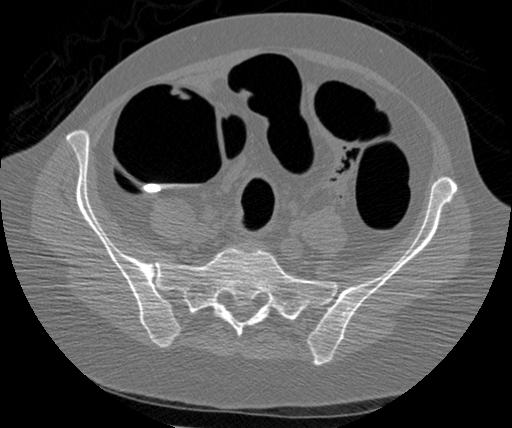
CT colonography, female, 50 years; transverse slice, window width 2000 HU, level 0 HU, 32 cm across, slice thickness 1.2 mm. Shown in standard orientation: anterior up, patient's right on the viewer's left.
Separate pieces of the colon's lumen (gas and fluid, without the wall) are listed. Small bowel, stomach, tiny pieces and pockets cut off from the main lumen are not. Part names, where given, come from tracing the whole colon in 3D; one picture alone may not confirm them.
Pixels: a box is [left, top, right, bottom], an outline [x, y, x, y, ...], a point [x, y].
The fluid lies against the back wall of the bowel, so the patient is supine (face up).
The slice lies about 4 cm below the top of the iliac crests. 7 separate pieces of colon lumen.
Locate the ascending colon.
On the patient's right, [113, 85, 220, 191], 5.7 cm wide, a little fluid, contrast-tagged, about 2190 HU, up to 7 mm deep, fluid at [145, 181, 179, 191]; on the patient's right, [115, 172, 138, 192], 0.6 cm wide, gas only.
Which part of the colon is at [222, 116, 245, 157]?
Cecum-ascending junction, 1.4 cm wide, gas-filled, no fluid.
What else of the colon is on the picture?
Sigmoid colon, near the midline, outline [262, 54, 287, 58, 300, 80, 298, 112, 306, 124, 312, 148, 311, 162, 301, 172, 283, 166, 273, 152, 268, 140, 269, 118, 248, 104, 254, 94, 244, 87, 235, 91, 229, 85, 229, 74, 235, 66], 3.1 cm wide, gas only.
Rectosigmoid region, near the midline, [242, 179, 273, 229], 2.0 cm wide, gas only.
Transverse colon, on the patient's left, [315, 81, 389, 140], 3.2 cm wide, no fluid.
Junction of the sigmoid and descending colon, on the patient's left, [356, 142, 409, 228], 3.3 cm wide, no fluid.